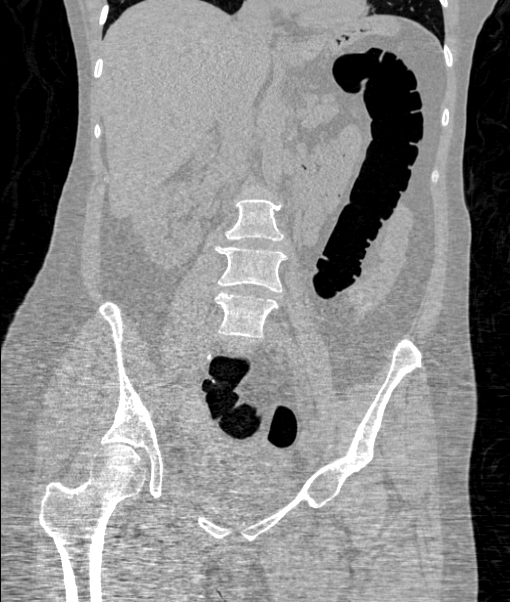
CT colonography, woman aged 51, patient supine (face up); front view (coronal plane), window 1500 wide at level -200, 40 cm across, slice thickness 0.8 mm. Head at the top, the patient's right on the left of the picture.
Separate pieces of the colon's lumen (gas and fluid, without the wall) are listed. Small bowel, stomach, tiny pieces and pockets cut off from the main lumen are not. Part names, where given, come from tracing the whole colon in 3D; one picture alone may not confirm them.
In pixels: boxes by their left, top, right and bottom edges, outlines as x,y pairs in turn, points as (x, y).
The open lumen of the colon shows in 3 places.
1. Loop of colon, near the midline: outline (220,356,244,360,248,366,230,391,237,395,234,403,236,406,246,404,255,412,259,423,250,435,233,437,210,418,211,412,206,400,208,392,203,389,203,383,205,379,214,377,209,373,212,367,210,363); 2.4 cm wide; almost all gas.
2. Loop of colon, near the midline: (l=268, t=406, r=296, b=446); 2.0 cm wide; gas-filled, no fluid.
3. Loop of colon, on the patient's left: outline (371,48,381,50,379,62,391,53,413,74,415,88,408,91,418,93,421,105,409,113,421,114,422,132,408,142,417,153,406,166,406,187,398,190,388,217,379,218,375,237,365,240,369,245,358,259,359,274,323,297,313,281,317,263,329,260,323,252,351,203,373,140,364,100,369,78,360,80,357,91,346,91,333,67,339,57); 3.6 cm wide; gas only.